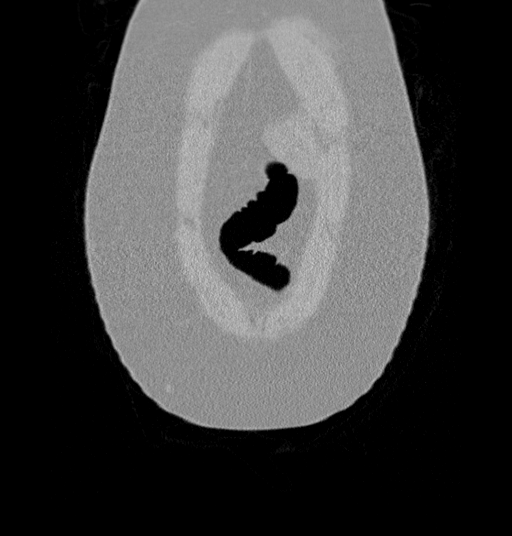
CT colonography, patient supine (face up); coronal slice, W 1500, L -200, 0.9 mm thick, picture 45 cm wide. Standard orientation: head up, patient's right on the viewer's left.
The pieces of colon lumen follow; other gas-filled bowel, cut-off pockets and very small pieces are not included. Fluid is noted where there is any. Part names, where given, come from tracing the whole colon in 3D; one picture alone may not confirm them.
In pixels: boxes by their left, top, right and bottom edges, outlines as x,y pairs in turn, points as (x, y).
One piece of colon lumen.
| Part | Side | Place | Width |
| --- | --- | --- | --- |
| transverse colon | near the midline | outline (273,164,283,165,285,172,295,178,295,204,287,218,275,224,272,234,260,241,252,240,237,250,275,257,274,264,288,272,287,282,279,289,236,267,224,253,220,241,222,227,232,215,240,213,248,202,255,202,258,193,266,190,270,180,268,166) | 3.1 cm |